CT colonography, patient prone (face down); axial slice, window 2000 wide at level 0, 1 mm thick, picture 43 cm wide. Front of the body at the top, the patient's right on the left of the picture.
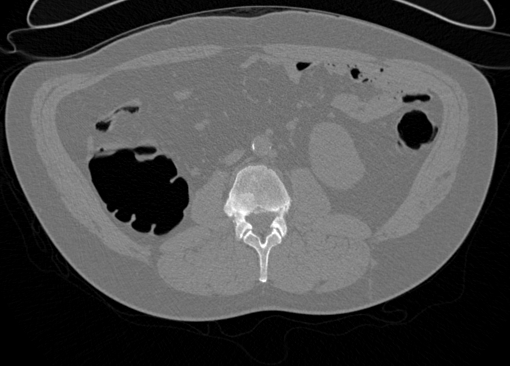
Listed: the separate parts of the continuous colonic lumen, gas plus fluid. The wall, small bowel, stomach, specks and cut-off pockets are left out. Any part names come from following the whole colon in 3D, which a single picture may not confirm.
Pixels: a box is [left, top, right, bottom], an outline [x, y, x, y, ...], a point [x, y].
Level: about 5 cm above the iliac crests. 2 separate pieces of colon lumen.
Cecum near the ascending colon, on the patient's right, at [89, 147, 188, 234]: 4.5 cm wide, gas only. Descending colon, on the patient's left, at [398, 111, 432, 147]: 2.6 cm wide, filled with gas.